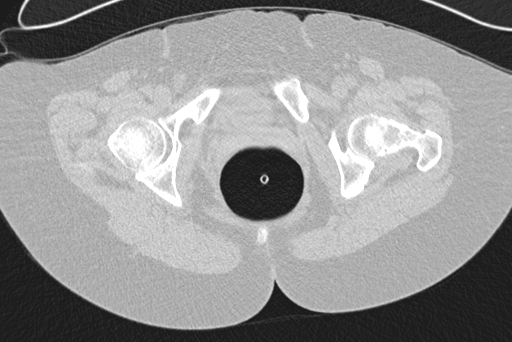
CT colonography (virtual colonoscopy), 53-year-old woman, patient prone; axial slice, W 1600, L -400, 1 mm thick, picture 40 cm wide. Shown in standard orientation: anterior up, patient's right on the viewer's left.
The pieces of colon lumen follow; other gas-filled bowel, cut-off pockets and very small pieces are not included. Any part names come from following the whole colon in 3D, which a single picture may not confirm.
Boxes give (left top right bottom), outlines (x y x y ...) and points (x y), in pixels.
Height: about 15 cm below the top of the iliac crests. The open lumen of the colon shows in one place.
1. Rectum, near the midline: (220 149 302 219); 5.5 cm wide; filled with gas.
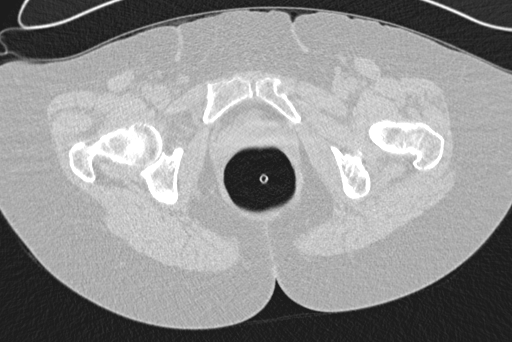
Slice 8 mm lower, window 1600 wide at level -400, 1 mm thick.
Colon lumen: one piece.
1. Rectum, near the midline: (224 148 294 209); 4.7 cm wide; gas-filled, no fluid.
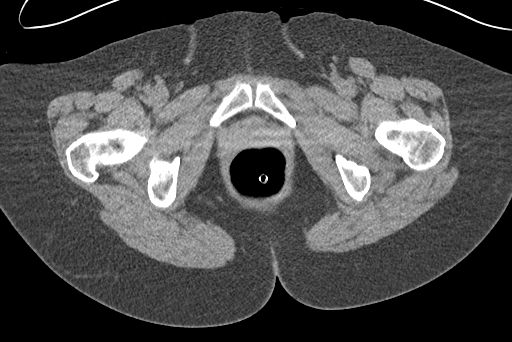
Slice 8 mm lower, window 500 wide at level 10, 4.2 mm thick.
One piece of colon lumen.
1. Rectum, near the midline: (232 150 283 192); 3.0 cm wide; no fluid.